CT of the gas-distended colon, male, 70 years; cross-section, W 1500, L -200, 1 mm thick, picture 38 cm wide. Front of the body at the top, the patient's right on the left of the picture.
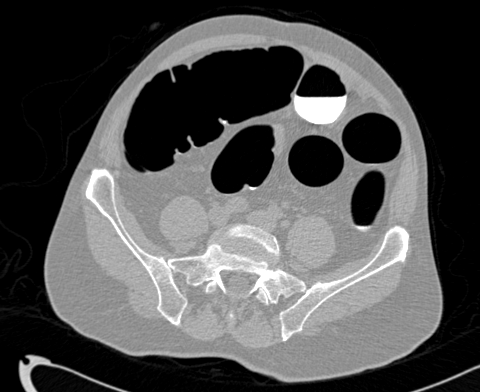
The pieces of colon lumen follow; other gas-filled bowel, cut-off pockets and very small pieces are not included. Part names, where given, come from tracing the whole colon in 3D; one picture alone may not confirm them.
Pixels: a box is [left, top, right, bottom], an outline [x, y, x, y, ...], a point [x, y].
Position: supine (lying on the back), as the fluid layers on the posterior side.
Level: about 3 cm below the iliac crests. Colon lumen: 6 pieces.
1. Loop of colon, across the midline: outline [278, 46, 292, 48, 302, 58, 302, 69, 288, 103, 238, 122, 230, 123, 219, 116, 217, 120, 223, 128, 217, 137, 198, 146, 188, 134, 185, 138, 189, 148, 182, 152, 175, 147, 172, 163, 161, 169, 143, 167, 141, 171, 129, 163, 124, 142, 129, 117, 142, 89, 157, 74, 168, 70, 171, 82, 175, 83, 173, 67, 184, 65, 190, 70, 197, 61, 221, 51, 258, 48, 267, 52]; 5.4 cm wide; filled with gas.
2. Loop of colon, near the midline: [211, 126, 273, 192]; 3.8 cm wide; gas-filled, no fluid.
3. Loop of colon, on the patient's left: [289, 136, 343, 186]; 3.9 cm wide; gas-filled, no fluid.
4. Loop of colon, on the patient's left: [295, 65, 345, 123]; 3.8 cm wide; 50% of it is fluid, tagged bright, near 1080 HU, up to 23 mm deep, fluid at [295, 94, 345, 123].
5. Loop of colon, on the patient's left: [342, 113, 400, 162]; 3.9 cm wide; gas-filled, no fluid.
6. Loop of colon, on the patient's left: [352, 171, 383, 230]; 2.3 cm wide; fluid fills about 5%, contrast-tagged, about 400 HU, up to 5 mm deep, fluid at [357, 225, 368, 230].